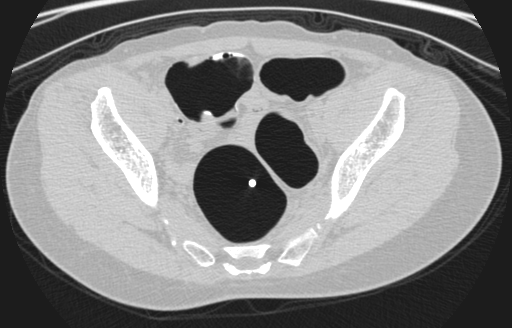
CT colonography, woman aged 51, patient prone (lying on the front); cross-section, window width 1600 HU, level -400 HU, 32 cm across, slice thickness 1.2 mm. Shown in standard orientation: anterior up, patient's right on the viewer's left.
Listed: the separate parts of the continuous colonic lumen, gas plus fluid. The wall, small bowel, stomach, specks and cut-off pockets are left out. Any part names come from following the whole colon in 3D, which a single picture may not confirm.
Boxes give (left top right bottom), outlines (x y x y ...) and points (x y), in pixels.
Height: about 8 cm below the top of the iliac crests. Colon lumen: 4 pieces.
1. Cecum, on the patient's right: (166 52 251 120); 3.2 cm wide; fluid fills about 5%, tagged bright, near 650 HU, up to 6 mm deep, fluid at (228 52 241 57) and (211 53 222 61).
2. Rectum near the sigmoid colon, near the midline: (194 145 285 241); 4.7 cm wide; gas, with bright residue at its wall.
3. Sigmoid colon, near the midline: outline (271 113 294 123 316 158 315 174 299 187 284 181 257 149 256 131 262 119); 2.9 cm wide; gas only.
4. Sigmoid colon, near the midline: (260 58 343 100); 2.4 cm wide; filled with gas.